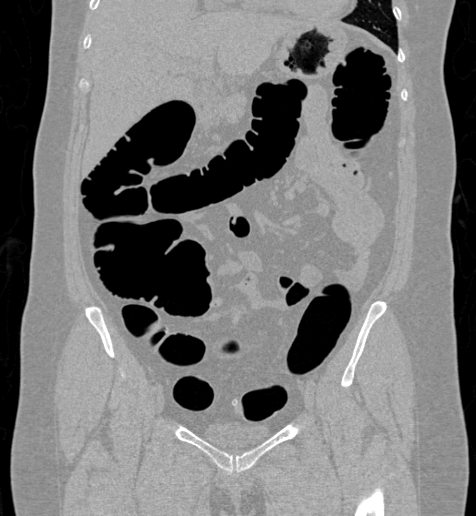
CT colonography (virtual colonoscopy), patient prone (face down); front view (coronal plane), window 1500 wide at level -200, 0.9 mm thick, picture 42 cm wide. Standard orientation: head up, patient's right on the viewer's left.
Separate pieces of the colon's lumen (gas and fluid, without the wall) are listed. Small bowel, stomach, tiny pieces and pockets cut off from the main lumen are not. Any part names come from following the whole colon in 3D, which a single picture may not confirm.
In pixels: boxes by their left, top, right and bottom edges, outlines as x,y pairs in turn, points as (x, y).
Colon lumen: 10 pieces.
Transverse colon near the right colic (hepatic) flexure, on the patient's right, at outline (171,101,184,102,194,114,194,124,181,154,164,165,155,164,155,158,148,157,147,173,133,168,127,171,141,177,141,181,120,185,112,193,116,196,126,189,143,187,147,203,143,213,95,217,83,202,87,196,81,191,84,179,92,179,90,173,111,150,117,150,115,145,120,138,131,140,126,133,132,126,156,107): 4.4 cm wide, filled with gas. Cecum, on the patient's right, at (l=94, t=219, r=210, b=316): 5.1 cm wide, filled with gas. Sigmoid colon, on the patient's right, at (l=122, t=305, r=156, b=336): 2.3 cm wide, gas-filled, no fluid. Transverse colon, across the midline, at outline (292,79,305,86,306,94,295,118,298,127,294,144,277,171,261,179,255,177,231,196,205,206,182,212,162,212,153,206,150,190,160,181,179,175,189,177,196,169,203,176,203,167,208,171,210,161,217,156,225,160,224,153,237,140,252,151,254,147,246,134,250,131,257,136,252,120,263,119,252,112,254,97,262,98,256,93,258,86,287,86): 3.5 cm wide, gas-filled, no fluid. Sigmoid colon, on the patient's right, at (l=152, t=331, r=164, b=343): 0.6 cm wide, no fluid. Sigmoid colon, on the patient's right, at (l=159, t=334, r=204, b=364): 2.6 cm wide, gas only. Sigmoid colon, on the patient's right, at (l=173, t=377, r=213, b=409): 2.8 cm wide, gas only. Sigmoid colon, near the midline, at (l=242, t=386, r=286, b=420): 2.6 cm wide, no fluid. Sigmoid colon near the descending colon, on the patient's left, at outline (331,285,345,288,350,303,349,317,333,347,315,367,302,373,293,372,287,359,298,335,301,319,314,298,328,295,323,290): 3.6 cm wide, filled with gas. Descending colon running into the left colic (splenic) flexure, on the patient's left, at (l=332, t=47, r=390, b=147): 4.3 cm wide, filled with gas.